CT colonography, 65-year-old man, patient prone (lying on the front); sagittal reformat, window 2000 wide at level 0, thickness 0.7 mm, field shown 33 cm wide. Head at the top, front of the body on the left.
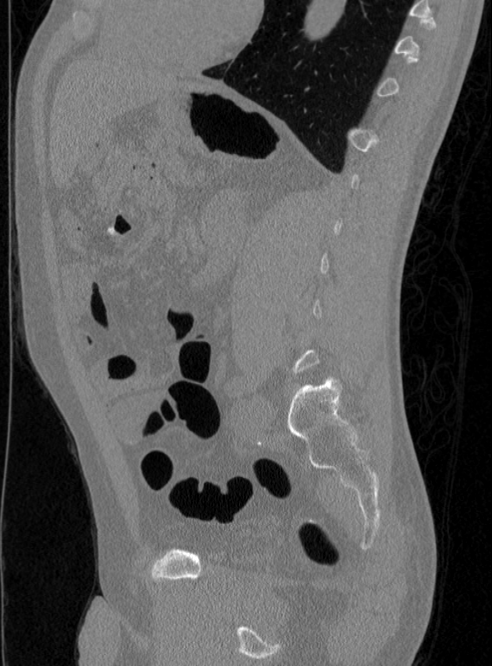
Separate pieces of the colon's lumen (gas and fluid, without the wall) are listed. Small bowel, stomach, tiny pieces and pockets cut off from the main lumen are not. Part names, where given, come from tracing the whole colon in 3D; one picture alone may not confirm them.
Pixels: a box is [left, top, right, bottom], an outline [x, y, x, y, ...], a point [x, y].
The plane lies 4 cm left of the midline. The open lumen of the colon shows in 5 places.
1. Transverse colon: [115, 217, 129, 233]; 0.7 cm wide; no fluid.
2. Sigmoid colon: [142, 452, 171, 489]; 1.9 cm wide; no fluid.
3. Sigmoid colon: outline [237, 477, 249, 482, 251, 494, 231, 515, 231, 520, 223, 522, 222, 519, 221, 522, 215, 516, 210, 519, 188, 514, 186, 516, 170, 500, 170, 494, 176, 485, 189, 478, 196, 479, 196, 492, 199, 494, 203, 492, 204, 484, 210, 483, 218, 488, 222, 495, 227, 495, 228, 482]; 1.9 cm wide; gas only.
4. Rectosigmoid region: outline [259, 460, 271, 461, 276, 464, 280, 470, 281, 468, 286, 477, 286, 481, 288, 483, 287, 486, 289, 488, 287, 489, 285, 495, 275, 495, 260, 482, 255, 467]; 1.5 cm wide; gas only.
5. Rectum: outline [306, 525, 312, 525, 319, 530, 325, 540, 324, 539, 323, 541, 326, 544, 328, 543, 331, 550, 333, 549, 336, 558, 332, 560, 331, 563, 328, 563, 324, 560, 318, 561, 311, 558, 311, 556, 306, 551, 304, 542, 302, 540, 304, 537, 300, 534, 302, 528, 304, 529]; 1.3 cm wide; no fluid.